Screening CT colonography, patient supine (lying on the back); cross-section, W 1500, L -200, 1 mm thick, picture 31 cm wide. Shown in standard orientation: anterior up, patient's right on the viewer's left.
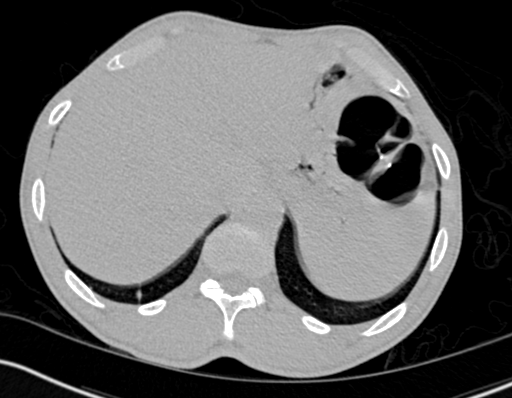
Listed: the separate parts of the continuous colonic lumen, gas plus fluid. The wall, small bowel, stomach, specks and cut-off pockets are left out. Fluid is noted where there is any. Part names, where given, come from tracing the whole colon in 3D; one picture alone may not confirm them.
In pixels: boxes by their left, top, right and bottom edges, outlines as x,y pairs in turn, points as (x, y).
The slice lies about 17 cm above the top of the iliac crests. Colon lumen: 3 pieces.
1. Splenic flexure, on the patient's left: outline (369,96,386,101,397,115,393,124,374,143,378,157,355,178,342,170,337,152,339,142,349,146,354,146,355,142,338,131,345,108,353,101); 2.8 cm wide.
2. Splenic flexure, on the patient's left: outline (408,144,416,145,421,152,418,183,411,190,390,199,378,197,369,189,371,185,401,158); 1.9 cm wide.
3. Splenic flexure, on the patient's left: (l=394, t=117, r=409, b=137); 0.8 cm wide.